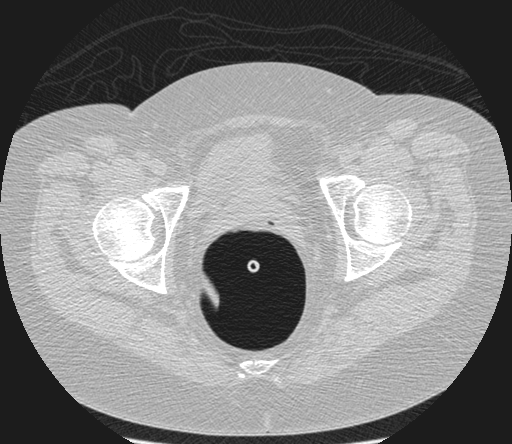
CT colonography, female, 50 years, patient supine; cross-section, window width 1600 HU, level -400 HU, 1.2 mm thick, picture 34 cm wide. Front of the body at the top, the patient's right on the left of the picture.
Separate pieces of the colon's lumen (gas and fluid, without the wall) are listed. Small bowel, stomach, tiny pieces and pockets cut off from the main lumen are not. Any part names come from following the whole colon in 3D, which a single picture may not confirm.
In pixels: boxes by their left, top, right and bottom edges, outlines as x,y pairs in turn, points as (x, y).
Level: about 13 cm below the top of the iliac crests. Colon lumen: one piece.
1. Rectum near the sigmoid colon, across the midline: (l=201, t=231, r=304, b=349); 5.8 cm wide; gas-filled, no fluid.